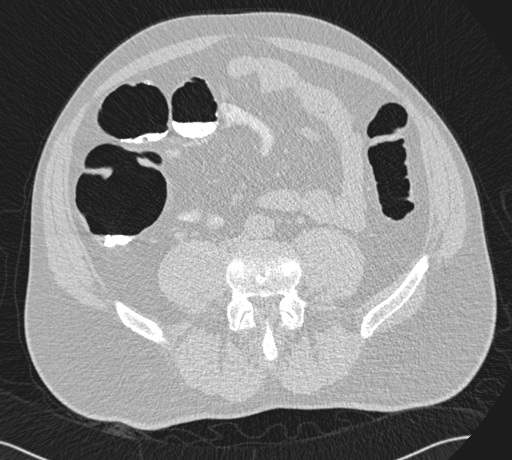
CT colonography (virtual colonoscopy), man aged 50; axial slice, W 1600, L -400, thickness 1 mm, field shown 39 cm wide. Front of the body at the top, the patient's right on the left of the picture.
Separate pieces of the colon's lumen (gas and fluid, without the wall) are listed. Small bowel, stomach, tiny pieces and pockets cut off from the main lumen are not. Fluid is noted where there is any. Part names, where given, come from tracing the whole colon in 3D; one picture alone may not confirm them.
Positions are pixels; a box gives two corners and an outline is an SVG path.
Patient supine (lying on the back): fluid settles along the back wall.
Level: about 1 cm below the iliac crests. 5 separate pieces of colon lumen.
Ascending colon near the cecum, on the patient's right, at x1=76 y1=144 x2=165 y2=246: 4.8 cm wide, about 5% fluid, contrast-tagged, about 1600 HU, up to 10 mm deep, fluid at x1=99 y1=234 x2=133 y2=246. Transverse colon, on the patient's right, at x1=98 y1=83 x2=167 y2=142: 4.2 cm wide, 10% of it is fluid, tagged (980 HU), fluid at x1=127 y1=129 x2=166 y2=142. Transverse colon, on the patient's right, at x1=172 y1=78 x2=216 y2=137: 3.2 cm wide, 30% of it is fluid, contrast-tagged, about 1060 HU, up to 14 mm deep, fluid at x1=172 y1=120 x2=215 y2=137. Sigmoid-descending junction, on the patient's left, at outline M389 103L397 104L404 109L406 113L404 125L393 128L389 133L377 134L370 137L367 132L369 124L375 118L382 106Z: 1.9 cm wide. Sigmoid-descending junction, on the patient's left, at outline M400 139L403 140L401 146L405 153L403 164L406 174L403 178L407 179L409 184L408 195L403 199L412 203L413 207L401 218L395 219L383 211L378 182L370 163L368 150L378 144Z: 2.5 cm wide.
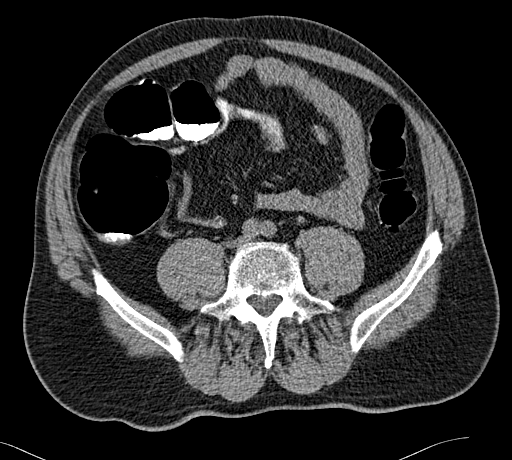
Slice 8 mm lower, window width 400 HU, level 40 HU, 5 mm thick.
The open lumen of the colon shows in 7 places.
Ascending colon near the cecum, on the patient's right, at x1=79 y1=146 x2=169 y2=237: 4.7 cm wide, a little fluid, near 120 HU, up to 6 mm deep, fluid at x1=100 y1=230 x2=128 y2=237. Cecum-ascending junction, on the patient's right, at x1=90 y1=135 x2=121 y2=147: 0.7 cm wide. Transverse colon, on the patient's right, at x1=106 y1=80 x2=172 y2=139: 3.8 cm wide, 15% of it is fluid, tagged (930 HU), up to 12 mm deep, fluid at x1=134 y1=124 x2=172 y2=139. Transverse colon, on the patient's right, at x1=173 y1=82 x2=218 y2=140: 3.2 cm wide, fluid fills about 30%, contrast-tagged, about 1100 HU, up to 16 mm deep, fluid at x1=175 y1=120 x2=217 y2=140. Sigmoid-descending junction, on the patient's left, at x1=372 y1=106 x2=403 y2=167: 2.4 cm wide. Sigmoid-descending junction, on the patient's left, at x1=381 y1=194 x2=414 y2=223: 1.9 cm wide. Sigmoid-descending junction, on the patient's left, at x1=384 y1=180 x2=401 y2=190: 0.7 cm wide.
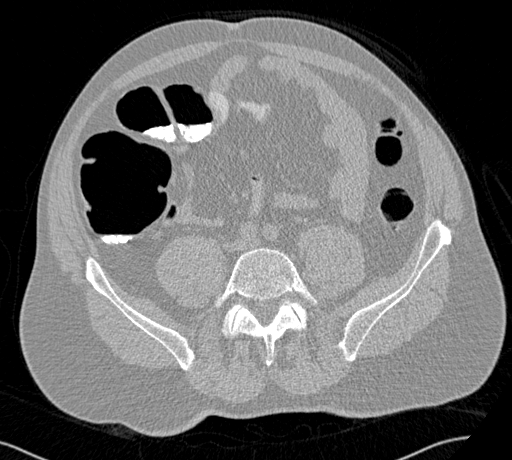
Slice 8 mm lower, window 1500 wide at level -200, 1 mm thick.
5 separate pieces of colon lumen.
Ascending colon near the cecum, on the patient's right, at x1=81 y1=131 x2=170 y2=242: 5.5 cm wide, about 5% fluid, contrast-tagged, about 1350 HU, up to 7 mm deep, fluid at x1=101 y1=234 x2=135 y2=242. Transverse colon, on the patient's right, at x1=116 y1=85 x2=211 y2=141: 3.1 cm wide, fluid fills about 25%, contrast-tagged, about 1070 HU, up to 17 mm deep, fluid at x1=144 y1=120 x2=211 y2=141. Sigmoid-descending junction, on the patient's left, at x1=376 y1=137 x2=401 y2=165: 1.9 cm wide. Sigmoid colon near the descending colon, on the patient's left, at outline M396 188L403 190H401L399 193L409 198L412 203V207L404 217L395 220L388 213L383 211L381 205L383 200L391 194L388 191Z: 1.9 cm wide. Sigmoid-descending junction, on the patient's left, at x1=382 y1=119 x2=394 y2=127: 0.6 cm wide.